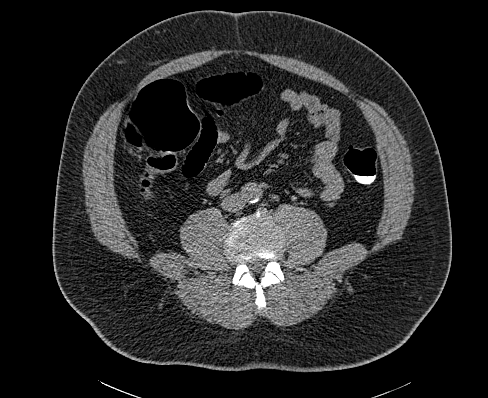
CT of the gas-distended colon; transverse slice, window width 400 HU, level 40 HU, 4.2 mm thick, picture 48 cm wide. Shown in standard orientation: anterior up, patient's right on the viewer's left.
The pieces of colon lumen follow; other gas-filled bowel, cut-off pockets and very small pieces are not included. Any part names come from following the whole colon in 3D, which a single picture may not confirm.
Positions are pixels; a box gives two corners and an outline is an SVG path.
Patient supine (lying on the back): fluid settles along the back wall.
The slice lies about 2 cm above the iliac crests. The open lumen of the colon shows in 5 places.
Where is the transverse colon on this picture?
On the patient's right, x1=197 y1=73 x2=246 y2=100, 2.3 cm wide, filled with gas; near the midline, x1=248 y1=74 x2=260 y2=93, 1.1 cm wide, no fluid.
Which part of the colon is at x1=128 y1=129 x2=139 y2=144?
Cecum near the ascending colon, 0.5 cm wide, filled with gas.
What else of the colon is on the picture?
Cecum, on the patient's right, x1=134 y1=80 x2=198 y2=149, 4.5 cm wide, gas-filled, no fluid.
Descending colon, on the patient's left, x1=345 y1=146 x2=375 y2=183, 2.3 cm wide, fluid fills about 20%, contrast-tagged, about 520 HU, up to 10 mm deep, fluid at x1=355 y1=174 x2=374 y2=183.